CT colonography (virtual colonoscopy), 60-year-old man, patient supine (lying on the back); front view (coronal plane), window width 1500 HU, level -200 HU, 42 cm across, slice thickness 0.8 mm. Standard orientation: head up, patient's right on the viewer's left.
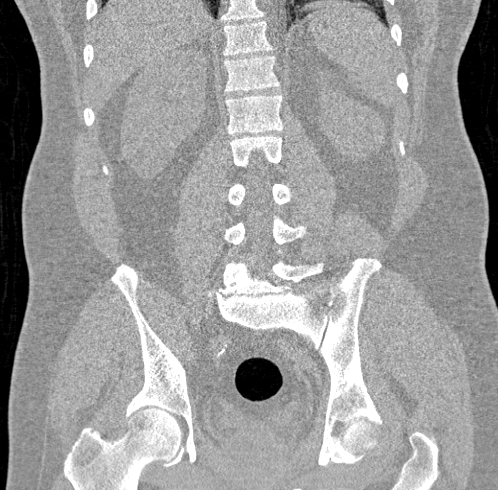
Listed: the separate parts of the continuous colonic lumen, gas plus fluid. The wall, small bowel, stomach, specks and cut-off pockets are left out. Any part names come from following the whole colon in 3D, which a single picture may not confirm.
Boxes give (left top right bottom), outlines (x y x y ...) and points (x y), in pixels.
The open lumen of the colon shows in one place.
| Part | Side | Place | Width | Content |
| --- | --- | --- | --- | --- |
| rectum | near the midline | (235 358 281 400) | 3.5 cm | filled with gas |